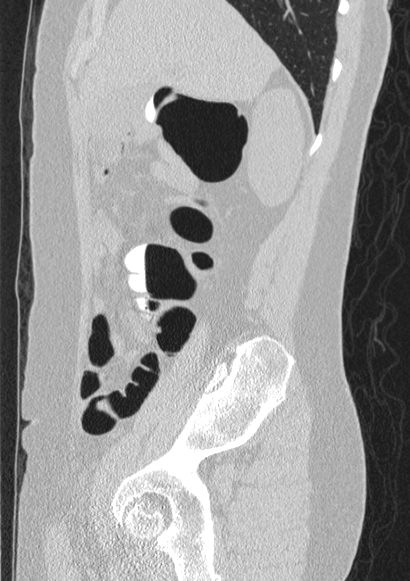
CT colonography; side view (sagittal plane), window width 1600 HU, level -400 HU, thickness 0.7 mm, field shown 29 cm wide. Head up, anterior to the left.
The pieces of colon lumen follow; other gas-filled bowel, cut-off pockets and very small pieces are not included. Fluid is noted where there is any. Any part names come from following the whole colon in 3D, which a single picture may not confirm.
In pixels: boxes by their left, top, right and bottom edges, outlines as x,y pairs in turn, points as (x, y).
Patient prone (lying on the front): fluid settles along the anterior wall.
The plane lies 6 cm right of the midline. 3 separate pieces of colon lumen.
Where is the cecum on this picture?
(l=124, t=244, r=194, b=299), 3.4 cm wide, 30% of it is fluid, tagged bright, near 700 HU, up to 17 mm deep, fluid at (l=124, t=244, r=147, b=291).
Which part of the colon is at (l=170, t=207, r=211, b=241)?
Upper cecum or lowest ascending colon, 2.1 cm wide.
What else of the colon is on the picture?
Transverse colon running into the hepatic flexure, outline (163,88,170,91,154,107,156,116,180,94,195,100,229,103,236,109,236,115,244,118,247,130,240,159,225,179,199,178,165,139,163,127,147,120,145,107), 4.8 cm wide, about 5% fluid, contrast-tagged, about 830 HU, up to 9 mm deep, fluid at (l=145, t=100, r=157, b=122).